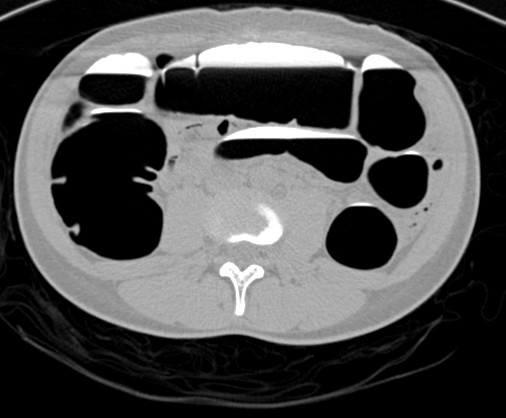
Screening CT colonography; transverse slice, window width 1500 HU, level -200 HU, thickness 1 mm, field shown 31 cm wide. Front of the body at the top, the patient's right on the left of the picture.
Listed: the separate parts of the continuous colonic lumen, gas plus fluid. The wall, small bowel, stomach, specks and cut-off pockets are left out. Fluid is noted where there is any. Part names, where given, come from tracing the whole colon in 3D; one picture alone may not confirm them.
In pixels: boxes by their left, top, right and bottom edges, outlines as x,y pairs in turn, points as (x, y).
The fluid lies against the anterior wall of the bowel, so the patient is prone.
The slice lies about 4 cm above the iliac crests. 8 separate pieces of colon lumen.
Colon, on the patient's right, at (l=52, t=113, r=165, b=258): 4.7 cm wide, gas-filled; some tagged residue lies along the wall. Colon, on the patient's right, at (l=65, t=104, r=80, b=125): 0.6 cm wide. Colon, on the patient's right, at (l=79, t=53, r=150, b=103): 3.0 cm wide, fluid fills about 40%, tagged bright, near 820 HU, up to 16 mm deep, fluid at (l=86, t=53, r=150, b=78). Colon, across the midline, at (l=155, t=42, r=353, b=127): 4.8 cm wide, about 30% fluid, tagged (840 HU), up to 20 mm deep, fluid at (l=173, t=42, r=353, b=73). Colon, on the patient's left, at outline (269,125,349,136,366,150,359,175,351,181,333,179,287,149,232,158,218,153,228,135): 2.7 cm wide, about 25% fluid, tagged (820 HU), up to 10 mm deep, fluid at (l=225, t=125, r=345, b=141). Colon, on the patient's left, at (l=326, t=202, r=396, b=268): 3.8 cm wide, under 5% fluid, tagged (620 HU), up to 3 mm deep, fluid at (l=354, t=202, r=368, b=206). Colon, on the patient's left, at (l=358, t=55, r=424, b=150): 3.7 cm wide, fluid fills about 10%, contrast-tagged, about 730 HU, up to 11 mm deep, fluid at (l=362, t=55, r=401, b=72). Colon, on the patient's left, at (l=368, t=152, r=427, b=207): 3.0 cm wide.